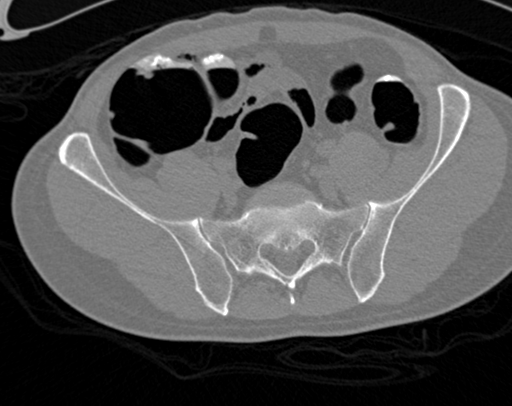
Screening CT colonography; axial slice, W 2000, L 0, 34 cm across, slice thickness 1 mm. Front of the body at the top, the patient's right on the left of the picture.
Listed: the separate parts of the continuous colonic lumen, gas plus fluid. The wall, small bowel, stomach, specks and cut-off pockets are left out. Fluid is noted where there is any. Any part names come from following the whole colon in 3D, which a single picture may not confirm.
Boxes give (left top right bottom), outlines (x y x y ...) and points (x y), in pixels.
The fluid lies against the front wall of the bowel, so the patient is prone.
The slice lies about 5 cm below the top of the iliac crests. Colon lumen: 7 pieces.
Cecum near the ascending colon, on the patient's right, at (110 55 210 153): 4.9 cm wide, fluid fills about 5%, tagged (480 HU), up to 11 mm deep, fluid at (146 55 193 71). Ascending colon near the cecum, on the patient's right, at outline (115 138 124 142 128 142 147 154 148 157 146 161 136 165 128 161 122 156 117 149 117 145 114 140): 1.1 cm wide. Cecum, on the patient's right, at (205 53 237 97): 1.8 cm wide, 40% of it is fluid, tagged bright, near 560 HU, up to 13 mm deep, fluid at (205 53 235 71). Sigmoid colon, near the midline, at (236 104 301 185): 2.9 cm wide. Transverse colon, on the patient's left, at (326 94 354 122): 1.6 cm wide. Transverse colon, on the patient's left, at outline (353 66 358 66 360 68 362 73 360 79 342 90 336 89 332 83 335 75): 1.1 cm wide. Sigmoid-descending junction, on the patient's left, at (372 75 418 141): 2.5 cm wide, about 5% fluid, contrast-tagged, about 880 HU, up to 5 mm deep, fluid at (378 75 400 82).